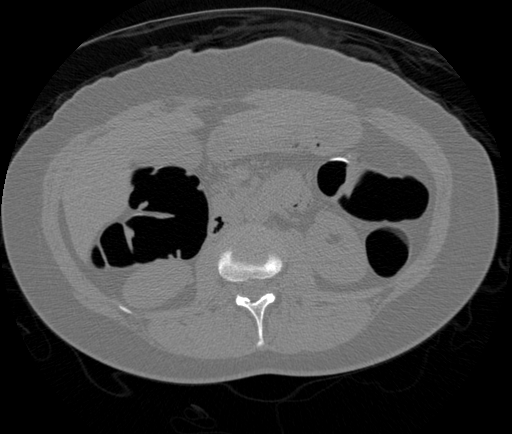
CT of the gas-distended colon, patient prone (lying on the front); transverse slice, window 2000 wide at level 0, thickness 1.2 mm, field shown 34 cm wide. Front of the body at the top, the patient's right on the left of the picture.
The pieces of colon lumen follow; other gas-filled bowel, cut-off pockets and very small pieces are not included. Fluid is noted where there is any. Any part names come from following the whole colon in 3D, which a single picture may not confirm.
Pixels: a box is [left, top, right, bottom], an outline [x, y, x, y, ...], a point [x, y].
The slice lies about 7 cm above the top of the iliac crests. The open lumen of the colon shows in 5 places.
| Part | Side | Place | Width | Content |
| --- | --- | --- | --- | --- |
| ascending colon near the right colic (hepatic) flexure | on the patient's right | [92, 247, 103, 266] | 0.6 cm | gas |
| right colic (hepatic) flexure running into the ascending colon | on the patient's right | outline [166, 167, 183, 169, 187, 177, 198, 179, 195, 188, 202, 192, 207, 206, 206, 234, 200, 247, 189, 258, 182, 258, 177, 248, 175, 256, 171, 252, 145, 262, 110, 264, 100, 240, 108, 227, 121, 225, 132, 254, 135, 231, 127, 224, 130, 219, 175, 216, 143, 209, 149, 204, 146, 199, 135, 208, 129, 202, 136, 171, 152, 168, 149, 174, 155, 175] | 2.9 cm | gas |
| transverse colon near the splenic flexure | on the patient's left | [318, 157, 348, 195] | 1.7 cm | fluid fills about 10%, tagged bright, near 670 HU, up to 5 mm deep, fluid at [329, 157, 348, 163] |
| transverse colon | on the patient's left | [340, 172, 427, 220] | 2.9 cm | gas |
| descending colon near the splenic flexure | on the patient's left | [366, 230, 407, 276] | 2.5 cm | gas |